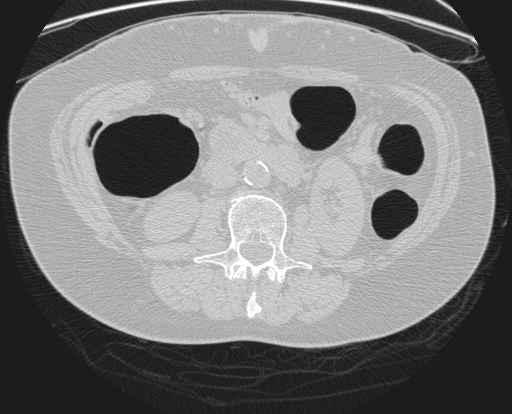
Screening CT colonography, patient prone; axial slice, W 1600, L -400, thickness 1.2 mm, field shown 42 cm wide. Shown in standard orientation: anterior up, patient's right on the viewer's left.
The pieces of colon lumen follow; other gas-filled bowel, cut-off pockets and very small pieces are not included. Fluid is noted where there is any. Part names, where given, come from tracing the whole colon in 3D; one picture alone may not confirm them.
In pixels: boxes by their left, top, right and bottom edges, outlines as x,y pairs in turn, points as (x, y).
Height: about 4 cm above the top of the iliac crests. 4 separate pieces of colon lumen.
1. Upper cecum or lowest ascending colon, on the patient's right: (l=94, t=115, r=198, b=197); 6.5 cm wide.
2. Transverse colon, on the patient's left: (l=291, t=87, r=355, b=149); 4.3 cm wide.
3. Descending colon, on the patient's left: (l=372, t=190, r=417, b=238); 3.2 cm wide.
4. Transverse colon, on the patient's left: (l=379, t=125, r=423, b=174); 3.3 cm wide.
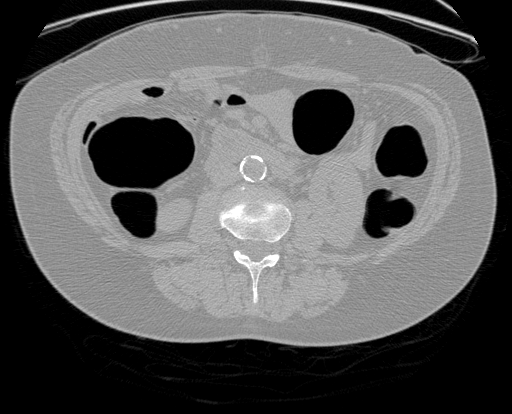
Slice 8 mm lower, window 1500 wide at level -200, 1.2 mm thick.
Colon lumen: 5 pieces.
1. Upper cecum or lowest ascending colon, on the patient's right: (l=89, t=117, r=193, b=187); 5.7 cm wide.
2. Cecum, on the patient's right: (l=112, t=192, r=156, b=237); 3.0 cm wide.
3. Transverse colon, on the patient's left: (l=293, t=90, r=353, b=153); 4.6 cm wide.
4. Descending colon, on the patient's left: outline (377,190,387,191,385,193,387,194,385,195,387,196,385,198,386,201,404,199,410,203,412,215,408,222,400,226,383,225,380,229,386,234,375,237,367,232,364,225,368,214,367,202,369,201,369,196); 2.1 cm wide.
5. Transverse colon, on the patient's left: (l=376, t=126, r=426, b=176); 3.5 cm wide.
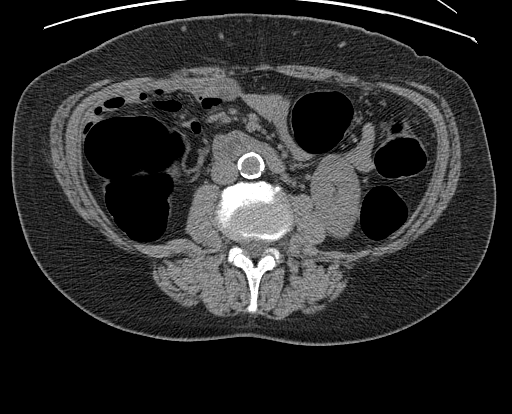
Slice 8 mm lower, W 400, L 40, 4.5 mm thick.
The open lumen of the colon shows in 5 places.
1. Cecum, on the patient's right: (l=86, t=117, r=170, b=175); 4.4 cm wide.
2. Cecum, on the patient's right: (l=106, t=178, r=169, b=240); 4.3 cm wide.
3. Transverse colon, on the patient's left: (l=293, t=93, r=351, b=151); 4.3 cm wide.
4. Descending colon, on the patient's left: (l=362, t=187, r=406, b=238); 3.4 cm wide.
5. Transverse colon, on the patient's left: (l=376, t=140, r=424, b=176); 2.8 cm wide.